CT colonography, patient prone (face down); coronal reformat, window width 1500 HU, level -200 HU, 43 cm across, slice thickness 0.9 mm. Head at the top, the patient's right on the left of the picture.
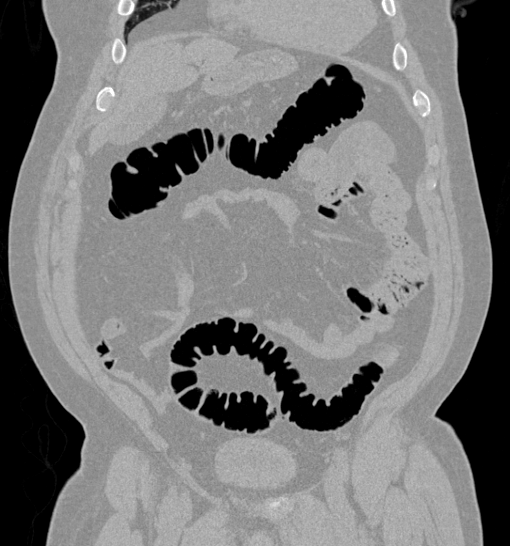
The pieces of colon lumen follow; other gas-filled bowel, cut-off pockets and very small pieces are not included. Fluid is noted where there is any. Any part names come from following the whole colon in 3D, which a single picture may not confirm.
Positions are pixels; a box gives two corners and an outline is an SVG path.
7 separate pieces of colon lumen.
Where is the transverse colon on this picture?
On the patient's right, outline M195 129L200 130L205 150L201 161L195 148L191 147L196 170L186 174L175 163L180 180L167 187L158 186L166 195L156 201L154 207L129 211L128 215L122 211V218L115 216L109 208V201L115 202L111 178L115 164L123 163L126 172L137 174L138 169L127 161L134 150L146 148L157 158L153 146L166 145L173 137L187 135Z, 3.2 cm wide; on the patient's right, x1=205 y1=130 x2=212 y2=151, 0.5 cm wide; on the patient's left, outline M334 65L348 70L351 79L361 87L362 106L354 116H340L338 124L331 122L322 135L319 132L311 142H304L293 162L289 161L277 178H264L231 162L232 138L243 134L248 142L255 141V163L260 144L268 142L267 134L275 136L273 131L278 122L290 106H297L299 96L320 79L327 86L332 84L336 77L326 72Z, 3.3 cm wide.
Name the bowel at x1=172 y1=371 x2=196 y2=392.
Sigmoid colon, 1.4 cm wide.
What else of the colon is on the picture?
Sigmoid colon near the descending colon, across the midline, outline M225 318L234 321V333L240 322L252 324L251 342L264 336L260 350L268 342V354L285 350V368L298 375L291 382L304 384L298 396L311 394L313 407L320 399L329 407L332 398H341L353 376L363 374L361 367L372 362L382 370L343 424L302 428L290 420V410H281L284 391L277 389L276 371L266 373L256 355L240 354L234 345L220 353L215 344L205 354L195 345L194 365L172 360L174 345L188 330Z, 2.1 cm wide.
Sigmoid colon, on the patient's right, outline M195 388L197 390L199 389L201 394L199 396L195 408H189L184 405L179 400V398H181L187 392Z, 1.3 cm wide.
Sigmoid colon, near the midline, outline M213 392L217 393L218 398L226 394L223 404L225 411L229 406V398L232 393L235 394L237 403L241 401V394L244 392L252 394V401L255 404L257 397L260 396L267 403L265 415L267 417L272 413L273 416L267 419L266 427L257 428L254 431H247L246 427L242 429L227 428L224 420L220 424H216L212 417L199 412L208 395Z, 2.3 cm wide.